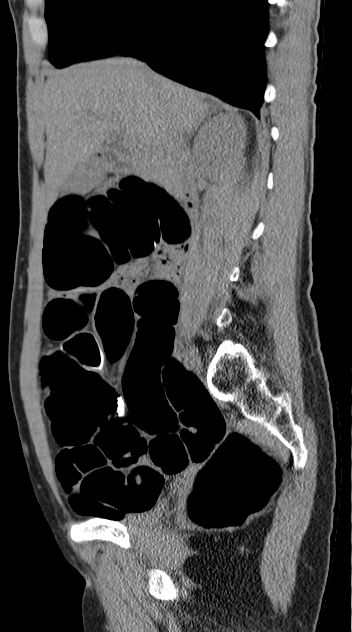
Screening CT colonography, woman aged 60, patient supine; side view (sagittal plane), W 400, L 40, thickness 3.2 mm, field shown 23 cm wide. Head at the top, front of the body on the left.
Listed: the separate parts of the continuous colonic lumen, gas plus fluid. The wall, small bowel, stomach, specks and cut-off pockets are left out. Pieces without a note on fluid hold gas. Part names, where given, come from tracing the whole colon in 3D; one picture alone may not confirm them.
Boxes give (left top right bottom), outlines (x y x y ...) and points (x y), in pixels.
The plane lies 3 cm right of the midline. 4 separate pieces of colon lumen.
1. Transverse colon: (44 199 111 288); 3.2 cm wide.
2. Cecum: outline (57 356 84 372 96 374 100 387 111 391 114 398 121 401 120 411 117 404 104 407 86 441 61 442 53 429 54 421 46 408 46 401 60 393 53 392 51 377); 3.0 cm wide; a little fluid, tagged (1060 HU), up to 4 mm deep, fluid at (116 399 121 411).
3. Transverse colon running into the hepatic flexure: outline (129 180 137 180 164 194 182 212 187 232 178 240 168 240 163 235 162 218 156 214 158 238 148 236 151 250 135 256 126 245 128 257 118 261 96 224 90 202 105 199 115 205 109 191 126 195 122 186); 3.0 cm wide.
4. Rectum near the sigmoid colon: (190 436 278 525); 4.3 cm wide.